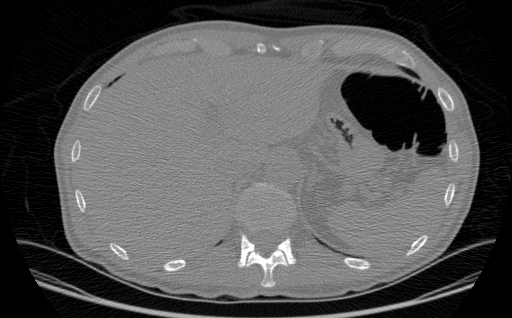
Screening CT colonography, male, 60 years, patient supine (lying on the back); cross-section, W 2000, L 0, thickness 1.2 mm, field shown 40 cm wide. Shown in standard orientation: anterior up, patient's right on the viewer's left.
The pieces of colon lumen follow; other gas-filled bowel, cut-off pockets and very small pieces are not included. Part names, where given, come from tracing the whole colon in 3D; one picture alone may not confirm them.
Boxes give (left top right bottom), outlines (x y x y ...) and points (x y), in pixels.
Height: about 17 cm above the iliac crests. Colon lumen: one piece.
1. Splenic flexure running into the transverse colon, on the patient's left: (341 73 446 155); 4.7 cm wide; gas-filled; some tagged residue lies along the wall.